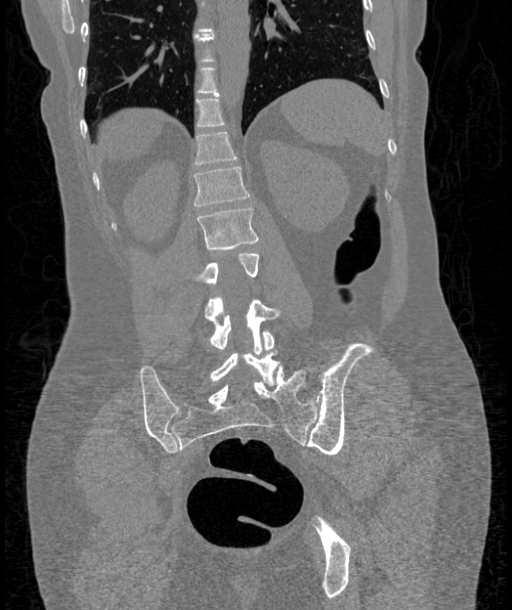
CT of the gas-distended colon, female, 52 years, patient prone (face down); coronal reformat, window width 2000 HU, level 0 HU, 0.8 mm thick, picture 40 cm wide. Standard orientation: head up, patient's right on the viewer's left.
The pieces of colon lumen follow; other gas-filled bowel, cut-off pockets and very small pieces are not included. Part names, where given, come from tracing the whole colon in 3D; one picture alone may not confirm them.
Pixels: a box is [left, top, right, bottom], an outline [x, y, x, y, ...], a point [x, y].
Colon lumen: 2 pieces.
Stretch from the rectum to the sigmoid colon, across the midline, at [187, 439, 302, 547]: 4.2 cm wide, gas only. Descending colon, on the patient's left, at outline [372, 197, 374, 200, 372, 209, 378, 219, 379, 227, 378, 251, 368, 267, 357, 271, 348, 283, 339, 283, 335, 272, 337, 251, 346, 241, 353, 241, 350, 234, 356, 227, 356, 218, 367, 199]: 2.4 cm wide, no fluid.